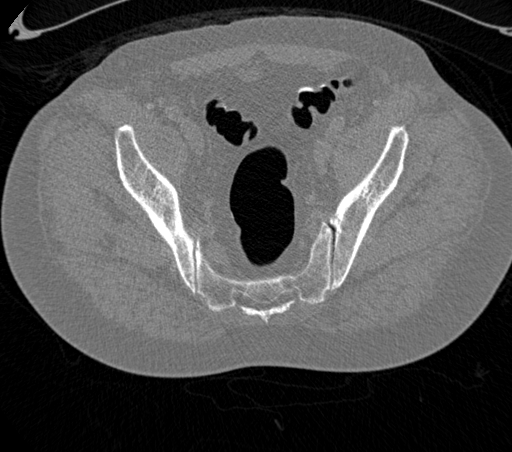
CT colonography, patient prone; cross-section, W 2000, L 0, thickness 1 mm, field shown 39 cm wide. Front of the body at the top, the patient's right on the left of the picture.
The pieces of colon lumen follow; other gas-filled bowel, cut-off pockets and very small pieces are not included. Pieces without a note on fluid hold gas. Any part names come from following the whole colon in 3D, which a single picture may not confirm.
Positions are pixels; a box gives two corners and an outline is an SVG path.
Height: about 9 cm below the iliac crests. The open lumen of the colon shows in 3 places.
1. Loop of colon, near the midline: outline M214 100L216 101L214 104L216 109L222 108L225 113L235 111L239 114L241 122L251 123L256 129L255 134L251 138L249 137L251 132L249 127L242 134L240 144H234L223 134L218 132L217 126L215 124H210L207 119L208 104Z; 1.9 cm wide.
2. Loop of colon, near the midline: x1=230 y1=148 x2=293 y2=264; 4.5 cm wide.
3. Loop of colon, on the patient's left: outline M324 87L331 91L334 99L329 100L327 109L324 112H320L315 105H308L307 111L310 114L311 121L308 127H302L295 121L293 116L294 108L301 109L304 106L303 101L299 99L300 94L303 92H321Z; 1.2 cm wide; gas, with bright residue at its wall.